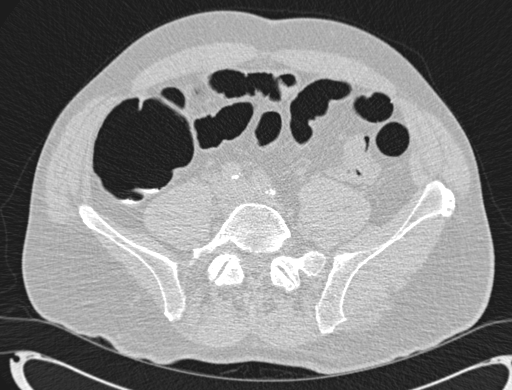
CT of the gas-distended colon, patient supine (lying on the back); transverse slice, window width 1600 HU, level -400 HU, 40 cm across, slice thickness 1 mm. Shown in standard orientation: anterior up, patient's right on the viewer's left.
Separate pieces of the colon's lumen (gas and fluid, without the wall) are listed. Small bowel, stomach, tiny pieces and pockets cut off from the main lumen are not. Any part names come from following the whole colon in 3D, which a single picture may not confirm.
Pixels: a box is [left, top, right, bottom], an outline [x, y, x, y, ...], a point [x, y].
The slice lies about 4 cm below the top of the iliac crests. 5 separate pieces of colon lumen.
| Part | Side | Place | Width | Content |
| --- | --- | --- | --- | --- |
| ascending colon near the cecum | on the patient's right | [93, 99, 193, 203] | 5.9 cm | a little fluid, tagged bright, near 470 HU, up to 5 mm deep, fluid at [141, 188, 159, 193] and [121, 197, 136, 203] |
| upper cecum or lowest ascending colon | on the patient's right | outline [167, 88, 175, 88, 182, 94, 182, 106, 162, 94, 163, 90] | 1.0 cm | gas-filled, no fluid |
| sigmoid colon | on the patient's left | outline [319, 80, 345, 83, 349, 91, 339, 98, 330, 98, 322, 114, 316, 114, 313, 118, 307, 119, 311, 134, 306, 140, 299, 142, 292, 133, 291, 103, 307, 86] | 2.3 cm | gas-filled, no fluid |
| sigmoid colon | on the patient's left | [354, 93, 392, 121] | 2.0 cm | no fluid |
| junction of the sigmoid and descending colon | on the patient's left | [376, 123, 408, 155] | 2.4 cm | filled with gas |